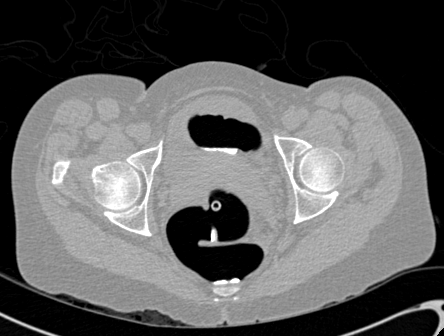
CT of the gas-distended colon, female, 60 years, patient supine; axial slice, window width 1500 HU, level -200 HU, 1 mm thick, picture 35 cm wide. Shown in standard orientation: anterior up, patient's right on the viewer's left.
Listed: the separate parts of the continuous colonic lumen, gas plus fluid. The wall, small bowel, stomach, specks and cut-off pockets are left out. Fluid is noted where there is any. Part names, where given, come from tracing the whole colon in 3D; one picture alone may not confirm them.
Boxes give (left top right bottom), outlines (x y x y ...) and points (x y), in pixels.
Level: about 12 cm below the top of the iliac crests. Colon lumen: 2 pieces.
1. Rectum near the sigmoid colon, near the midline: outline (216 191 231 194 244 205 248 218 245 232 235 239 219 240 216 227 211 225 209 239 201 238 196 244 198 247 258 246 262 251 260 262 237 282 215 284 202 276 179 259 167 236 169 220 183 209 200 207 207 211 210 207 217 212 221 202 216 198 210 203 209 200); 2.9 cm wide; a little fluid, tagged bright, near 900 HU, up to 6 mm deep, fluid at (213 277 239 284).
2. Sigmoid colon, near the midline: (188 115 260 152); 2.8 cm wide; about 10% fluid, tagged bright, near 940 HU, up to 5 mm deep, fluid at (200 146 210 150) and (215 147 238 152).
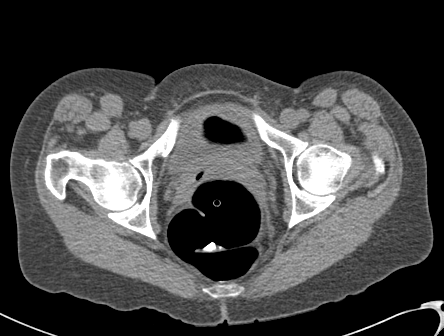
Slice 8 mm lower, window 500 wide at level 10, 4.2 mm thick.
The open lumen of the colon shows in 2 places.
1. Rectum near the sigmoid colon, near the midline: (169 182 258 279); 4.0 cm wide; a little fluid, tagged bright, near 1520 HU, up to 7 mm deep, fluid at (204 241 217 249).
2. Sigmoid colon, near the midline: (207 119 236 138); 1.3 cm wide.
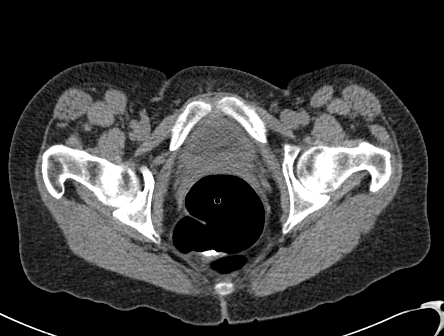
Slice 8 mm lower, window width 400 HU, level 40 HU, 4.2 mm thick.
The open lumen of the colon shows in 2 places.
1. Rectum, near the midline: (175 177 263 254); 4.4 cm wide; 5% of it is fluid, near 160 HU, up to 5 mm deep, fluid at (184 248 222 254).
2. Rectosigmoid region, near the midline: (220 259 238 268); 0.6 cm wide.